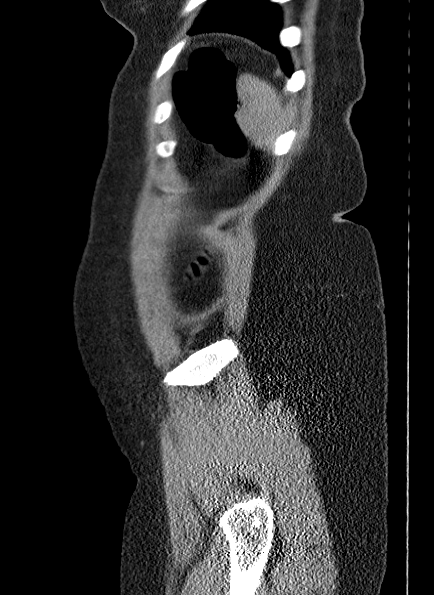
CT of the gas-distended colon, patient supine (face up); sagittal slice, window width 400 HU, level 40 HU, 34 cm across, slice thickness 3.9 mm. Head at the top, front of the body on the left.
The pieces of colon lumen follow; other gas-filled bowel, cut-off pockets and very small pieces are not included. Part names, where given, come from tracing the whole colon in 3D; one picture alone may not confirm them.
Boxes give (left top right bottom), outlines (x y x y ...) and points (x y), in pixels.
The plane lies 13 cm left of the midline. Colon lumen: one piece.
1. Descending colon running into the splenic flexure: (175 49 242 154); 4.5 cm wide; almost all gas.